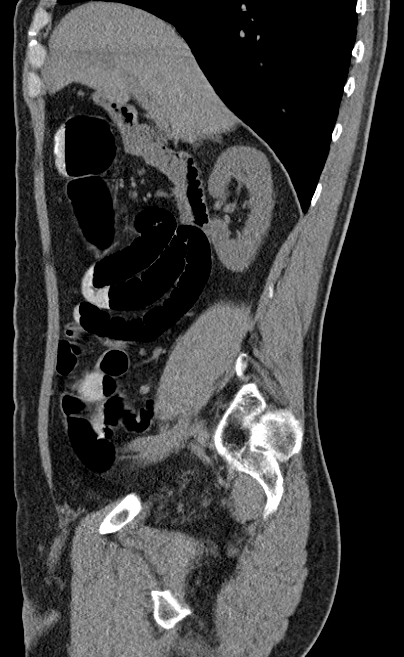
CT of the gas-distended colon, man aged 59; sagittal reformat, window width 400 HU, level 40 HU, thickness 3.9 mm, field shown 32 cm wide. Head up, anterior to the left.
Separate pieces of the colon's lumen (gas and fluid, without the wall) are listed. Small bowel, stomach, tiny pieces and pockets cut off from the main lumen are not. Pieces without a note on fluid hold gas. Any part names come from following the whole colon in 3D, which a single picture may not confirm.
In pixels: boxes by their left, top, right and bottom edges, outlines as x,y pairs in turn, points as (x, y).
The fluid lies against the anterior wall of the bowel, so the patient is prone.
The plane lies 6 cm right of the midline. The open lumen of the colon shows in 5 places.
| Part | Place | Width | Content |
| --- | --- | --- | --- |
| loop of colon | (l=53, t=119, r=113, b=175) | 4.2 cm | 20% of it is fluid, near 140 HU, up to 13 mm deep, fluid at (l=53, t=124, r=68, b=174) |
| loop of colon | (l=63, t=397, r=80, b=412) | 1.1 cm | gas |
| loop of colon | (l=69, t=178, r=110, b=228) | 2.6 cm | gas |
| loop of colon | outline (70,420,83,422,96,442,99,440,109,445,110,456,103,464,98,466,91,464,81,454,70,429) | 1.8 cm | gas |
| loop of colon | (l=97, t=234, r=108, b=243) | 0.7 cm | gas |